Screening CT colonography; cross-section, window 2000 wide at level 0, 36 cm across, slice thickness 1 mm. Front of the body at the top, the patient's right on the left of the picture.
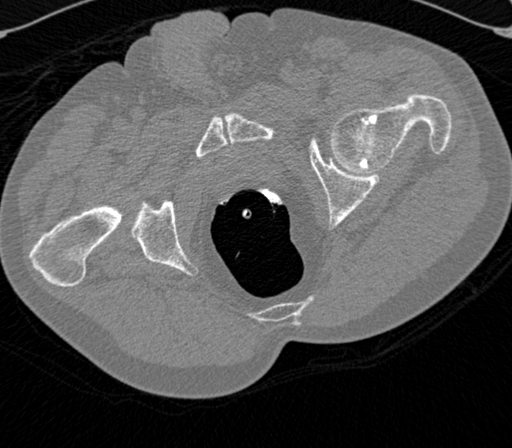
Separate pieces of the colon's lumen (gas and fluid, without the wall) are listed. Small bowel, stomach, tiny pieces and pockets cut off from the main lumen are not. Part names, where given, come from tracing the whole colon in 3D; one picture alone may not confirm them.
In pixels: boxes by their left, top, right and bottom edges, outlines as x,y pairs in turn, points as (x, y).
Patient prone (lying on the front): fluid settles along the anterior wall.
The slice lies about 16 cm below the iliac crests. Colon lumen: one piece.
1. Rectum, near the midline: (l=211, t=188, r=302, b=297); 5.3 cm wide; fluid fills about 5%, contrast-tagged, about 1160 HU, up to 14 mm deep, fluid at (l=258, t=188, r=284, b=206).